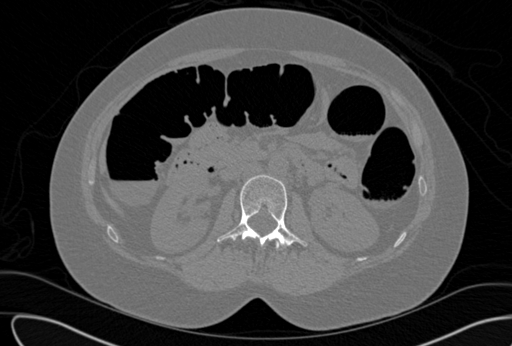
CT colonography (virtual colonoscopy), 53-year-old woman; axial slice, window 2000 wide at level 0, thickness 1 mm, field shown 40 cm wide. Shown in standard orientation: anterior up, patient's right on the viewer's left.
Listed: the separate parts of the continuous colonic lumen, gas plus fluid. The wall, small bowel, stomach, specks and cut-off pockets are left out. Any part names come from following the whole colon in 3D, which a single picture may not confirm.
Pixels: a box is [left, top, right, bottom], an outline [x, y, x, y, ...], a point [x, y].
The fluid lies against the posterior wall of the bowel, so the patient is supine.
Level: about 7 cm above the top of the iliac crests. 3 separate pieces of colon lumen.
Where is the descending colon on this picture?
On the patient's left, [362, 127, 414, 209], 3.5 cm wide, fluid fills about 5%, untagged (-10 HU), up to 9 mm deep, fluid at [368, 198, 393, 209].
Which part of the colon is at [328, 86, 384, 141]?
Transverse colon, 3.9 cm wide, fluid fills about 5%, untagged (30 HU), up to 7 mm deep, fluid at [341, 133, 367, 141].
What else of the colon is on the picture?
Transverse colon running into the right colic (hepatic) flexure, across the midline, outline [270, 64, 279, 66, 280, 77, 285, 65, 310, 74, 313, 97, 294, 124, 279, 125, 270, 113, 271, 124, 259, 126, 244, 110, 242, 125, 226, 125, 215, 105, 209, 115, 202, 113, 199, 126, 185, 114, 187, 135, 159, 135, 170, 152, 153, 162, 159, 185, 148, 201, 130, 205, 115, 197, 107, 164, 113, 119, 148, 83, 194, 67, 199, 84, 198, 67, 206, 65, 224, 77, 225, 108, 232, 72], 4.1 cm wide, fluid fills about 10%, untagged (20 HU), up to 22 mm deep, fluid at [110, 178, 159, 205].
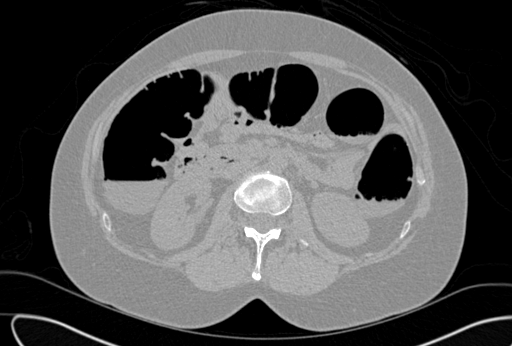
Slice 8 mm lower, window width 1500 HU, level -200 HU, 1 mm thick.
The open lumen of the colon shows in 5 places.
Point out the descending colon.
On the patient's left, [358, 134, 411, 209], 3.4 cm wide, fluid fills about 5%, not tagged, about 20 HU, up to 10 mm deep, fluid at [385, 197, 403, 209].
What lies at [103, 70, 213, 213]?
Transverse colon running into the right colic (hepatic) flexure, 4.3 cm wide, fluid fills about 20%, untagged (20 HU), up to 29 mm deep, fluid at [104, 177, 166, 213].
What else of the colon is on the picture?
Transverse colon, near the midline, outline [268, 68, 273, 69, 273, 73, 267, 106, 262, 111, 265, 117, 262, 119, 253, 116, 243, 105, 234, 101, 229, 85, 233, 77, 238, 74, 247, 73, 249, 82, 252, 79, 251, 73, 255, 72, 258, 76, 259, 72, 262, 73], 2.3 cm wide, gas-filled, no fluid.
Transverse colon, near the midline, [270, 65, 317, 126], 3.3 cm wide, no fluid.
Transverse colon, on the patient's left, [326, 88, 383, 141], 4.0 cm wide, 10% of it is fluid, not tagged, about 20 HU, up to 8 mm deep, fluid at [340, 132, 373, 141].
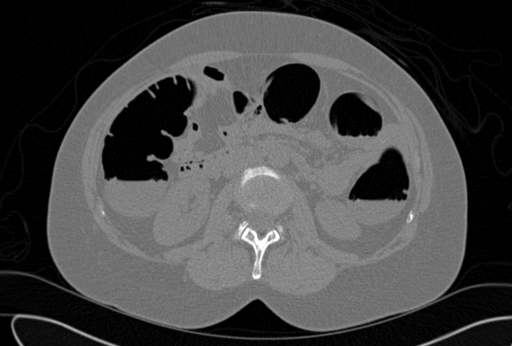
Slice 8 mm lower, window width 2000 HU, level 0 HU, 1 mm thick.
4 separate pieces of colon lumen.
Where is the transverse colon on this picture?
Transverse colon running into the right colic (hepatic) flexure, on the patient's right, outline [176, 76, 184, 79, 189, 91, 189, 81, 193, 86, 191, 102, 182, 112, 186, 124, 178, 135, 162, 128, 159, 131, 171, 140, 167, 157, 153, 153, 145, 157, 148, 162, 161, 164, 169, 191, 155, 212, 125, 215, 111, 206, 106, 195, 102, 156, 105, 138, 114, 135, 111, 126, 131, 101, 144, 91, 154, 99, 156, 95, 149, 87, 154, 85, 158, 90, 157, 83, 166, 78, 172, 78, 176, 85], 4.5 cm wide, about 25% fluid, untagged (20 HU), up to 32 mm deep, fluid at [105, 176, 169, 216]; near the midline, [264, 64, 319, 122], 3.7 cm wide, gas only; on the patient's left, [330, 93, 381, 146], 3.1 cm wide, 15% of it is fluid, untagged (30 HU), up to 11 mm deep, fluid at [341, 133, 374, 146].
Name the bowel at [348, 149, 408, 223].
Descending colon, 3.9 cm wide, fluid fills about 40%, not tagged, about 20 HU, up to 20 mm deep, fluid at [348, 198, 404, 223].